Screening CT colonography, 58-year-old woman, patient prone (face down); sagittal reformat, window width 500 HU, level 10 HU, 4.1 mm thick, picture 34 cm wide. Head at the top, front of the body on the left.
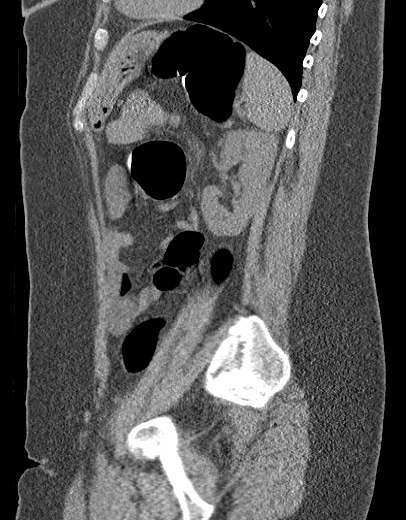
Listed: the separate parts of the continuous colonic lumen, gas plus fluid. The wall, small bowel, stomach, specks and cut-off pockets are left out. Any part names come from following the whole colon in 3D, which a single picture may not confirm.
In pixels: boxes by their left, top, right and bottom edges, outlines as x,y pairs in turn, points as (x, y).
The plane lies 6 cm left of the midline. 4 separate pieces of colon lumen.
| Part | Place | Width | Content |
| --- | --- | --- | --- |
| colon | (l=124, t=321, r=159, b=370) | 2.3 cm | gas-filled, no fluid |
| colon | (l=128, t=142, r=184, b=198) | 4.1 cm | a little fluid, contrast-tagged, about 360 HU, up to 5 mm deep, fluid at (l=128, t=154, r=133, b=169) |
| colon | outline (197,25,221,33,243,50,241,72,225,115,204,113,192,101,186,86,189,71,180,74,176,67,173,75,161,76,154,69,154,61,166,42) | 4.4 cm | gas-filled; some tagged residue lies along the wall |
| colon | (l=216, t=255, r=227, b=270) | 0.9 cm | no fluid |